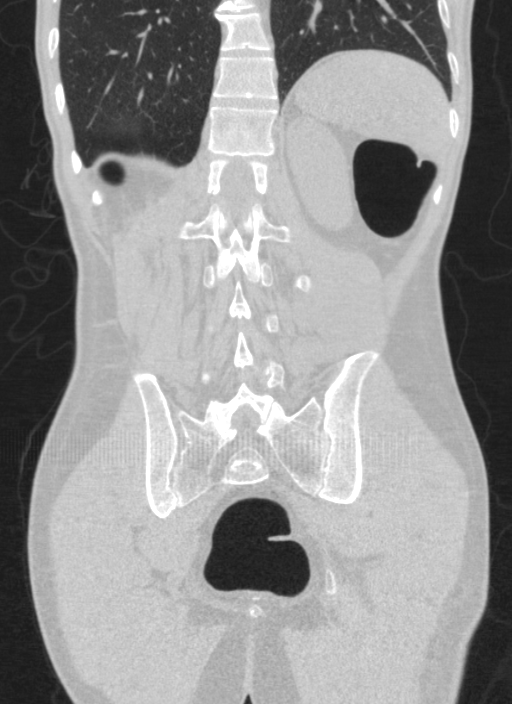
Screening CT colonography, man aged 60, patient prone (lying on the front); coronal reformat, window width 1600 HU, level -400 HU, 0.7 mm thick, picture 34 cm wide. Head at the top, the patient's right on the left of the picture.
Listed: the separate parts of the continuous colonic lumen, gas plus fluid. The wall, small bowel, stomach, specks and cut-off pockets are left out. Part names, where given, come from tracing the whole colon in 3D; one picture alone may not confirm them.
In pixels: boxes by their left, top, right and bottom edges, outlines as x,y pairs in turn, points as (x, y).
3 separate pieces of colon lumen.
1. Hepatic flexure running into the ascending colon, on the patient's right: (l=102, t=163, r=121, b=181); 1.1 cm wide; gas only.
2. Rectum near the sigmoid colon, near the midline: (l=205, t=499, r=308, b=595); 4.0 cm wide; no fluid.
3. Descending colon, on the patient's left: (l=354, t=141, r=434, b=236); 4.5 cm wide; gas-filled, no fluid.